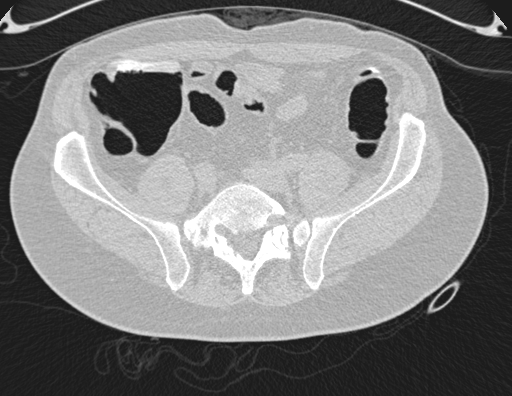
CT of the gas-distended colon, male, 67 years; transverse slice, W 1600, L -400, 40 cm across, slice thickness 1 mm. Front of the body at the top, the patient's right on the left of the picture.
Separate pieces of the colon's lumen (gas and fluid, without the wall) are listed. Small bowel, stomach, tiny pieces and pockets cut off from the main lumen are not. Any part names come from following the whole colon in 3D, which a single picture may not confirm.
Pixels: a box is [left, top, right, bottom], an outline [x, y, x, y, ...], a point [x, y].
Patient prone (face down): fluid settles along the anterior wall.
Height: about 4 cm below the top of the iliac crests. The open lumen of the colon shows in 4 places.
1. Cecum, on the patient's right: [90, 61, 181, 155]; 5.3 cm wide; 10% of it is fluid, tagged (280 HU), up to 11 mm deep, fluid at [114, 61, 178, 74].
2. Upper cecum or lowest ascending colon, on the patient's right: [104, 129, 131, 154]; 1.7 cm wide; gas only.
3. Junction of the sigmoid and descending colon, on the patient's left: [349, 79, 387, 138]; 2.8 cm wide; gas only.
4. Junction of the sigmoid and descending colon, on the patient's left: [356, 143, 375, 156]; 1.1 cm wide; filled with gas.